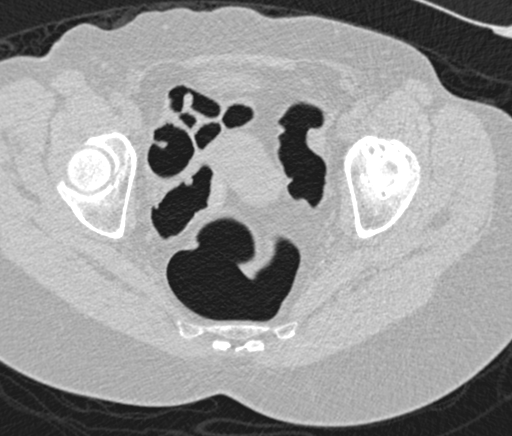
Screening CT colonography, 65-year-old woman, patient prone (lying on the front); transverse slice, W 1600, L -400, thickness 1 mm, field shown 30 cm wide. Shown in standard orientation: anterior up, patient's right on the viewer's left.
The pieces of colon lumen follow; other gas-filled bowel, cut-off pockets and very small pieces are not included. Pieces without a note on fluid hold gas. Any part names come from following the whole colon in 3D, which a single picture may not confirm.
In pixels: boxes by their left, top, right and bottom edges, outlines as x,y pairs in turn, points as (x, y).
The slice lies about 11 cm below the top of the iliac crests. Colon lumen: 2 pieces.
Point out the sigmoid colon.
Near the midline, (l=279, t=105, r=325, b=205), 2.0 cm wide.
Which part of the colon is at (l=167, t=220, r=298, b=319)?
Rectum near the sigmoid colon, 3.8 cm wide.
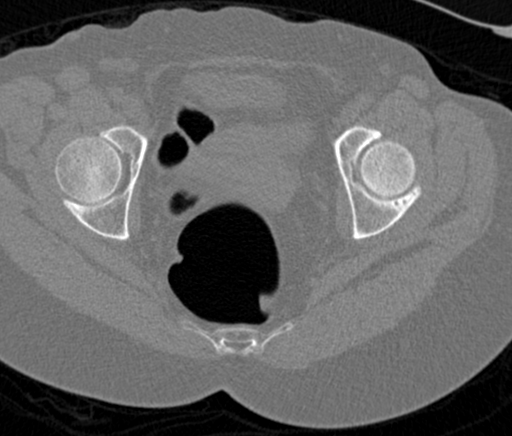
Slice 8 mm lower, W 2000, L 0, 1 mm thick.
Colon lumen: one piece.
1. Rectum, near the midline: (l=169, t=205, r=277, b=323); 5.4 cm wide.
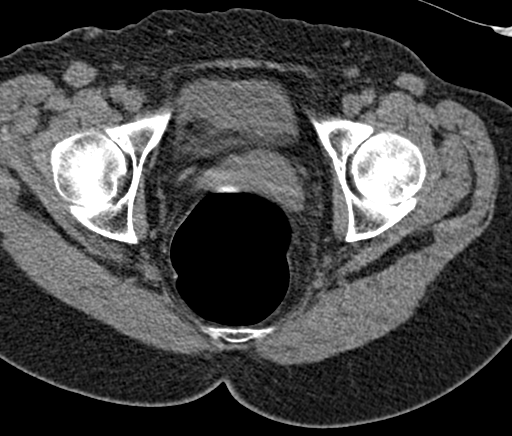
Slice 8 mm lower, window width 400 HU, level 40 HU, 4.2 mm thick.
The open lumen of the colon shows in one place.
1. Rectum, near the midline: (l=172, t=196, r=287, b=323); 6.3 cm wide.